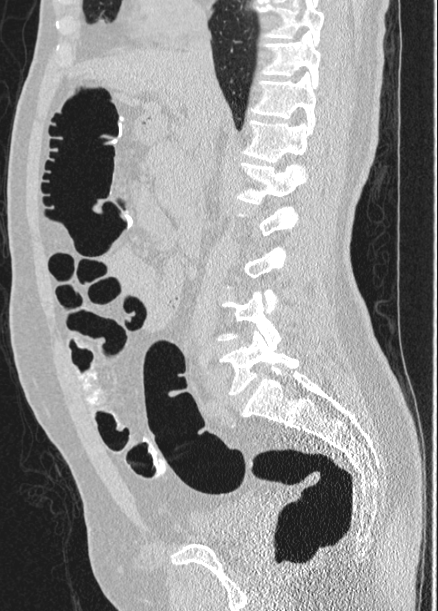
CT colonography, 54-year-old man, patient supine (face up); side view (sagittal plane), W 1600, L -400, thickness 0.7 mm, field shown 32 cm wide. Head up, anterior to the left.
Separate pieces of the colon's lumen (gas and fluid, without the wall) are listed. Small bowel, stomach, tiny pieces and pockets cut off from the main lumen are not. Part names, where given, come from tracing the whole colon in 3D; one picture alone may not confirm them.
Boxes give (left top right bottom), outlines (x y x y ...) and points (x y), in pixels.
The plane lies 2 cm right of the midline. 3 separate pieces of colon lumen.
Transverse colon at outline (82 89 107 91 108 100 122 118 119 136 103 133 98 137 106 140 102 142 104 146 113 147 113 168 108 194 98 197 91 209 101 215 103 205 111 203 119 210 121 219 127 214 132 221 106 251 91 256 77 251 66 226 46 215 46 209 55 206 44 203 43 198 51 194 42 190 42 183 50 182 43 176 52 172 45 168 46 162 55 161 50 152 59 150 51 147 50 141 64 138 49 133 50 126 57 125 52 119): 4.3 cm wide, under 5% fluid, tagged bright, near 720 HU, up to 8 mm deep, fluid at (117 116 122 134) and (122 214 132 226). Sigmoid colon at outline (162 341 176 346 184 362 184 371 176 375 184 378 185 387 169 390 167 395 188 393 204 424 196 433 212 434 229 450 241 453 244 472 233 490 212 493 193 488 175 472 155 440 147 415 144 364 150 347): 3.9 cm wide, gas, with bright residue at its wall. Rectum near the sigmoid colon at outline (285 450 318 457 320 454 327 460 329 457 338 469 349 474 350 486 357 491 355 519 348 522 346 532 333 544 320 543 305 562 278 562 275 533 284 507 294 502 296 505 302 499 301 493 321 480 321 472 314 470 290 484 286 480 284 483 261 478 252 470 259 454): 3.8 cm wide, a little fluid, tagged (260 HU), up to 5 mm deep, fluid at (351 489 357 514).